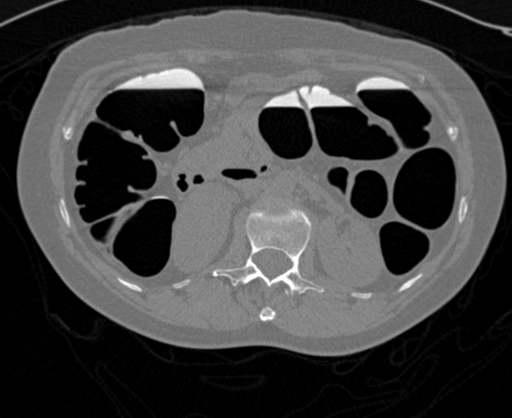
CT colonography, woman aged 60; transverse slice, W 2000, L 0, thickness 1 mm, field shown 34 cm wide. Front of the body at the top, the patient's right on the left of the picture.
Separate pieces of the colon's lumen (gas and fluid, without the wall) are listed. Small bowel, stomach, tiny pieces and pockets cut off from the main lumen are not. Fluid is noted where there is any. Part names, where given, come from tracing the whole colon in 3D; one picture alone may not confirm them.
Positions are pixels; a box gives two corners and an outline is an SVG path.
Position: prone, as the fluid layers on the front side.
The slice lies about 10 cm above the iliac crests. The open lumen of the colon shows in 10 places.
1. Colonic loop, on the patient's right: outline M93 122L140 146L146 152L140 157L153 163L155 178L147 188L128 184L126 190L138 195L136 200L89 222L80 213L86 205L77 202L75 192L78 186L86 184L76 177L78 167L88 164L87 159H79L78 149L85 130Z; 3.4 cm wide.
2. Colonic loop, on the patient's right: x1=91 y1=218 x2=112 y2=239; 0.9 cm wide.
3. Colonic loop, on the patient's right: x1=97 y1=68 x2=203 y2=151; 3.8 cm wide; fluid fills about 25%, tagged bright, near 770 HU, up to 16 mm deep, fluid at x1=115 y1=68 x2=202 y2=91.
4. Colonic loop, on the patient's right: x1=114 y1=199 x2=175 y2=275; 3.5 cm wide.
5. Colonic loop, on the patient's left: outline M316 85L351 103L366 117L368 126L376 125L391 137L396 150L388 156L369 159L328 154L319 144L311 109L306 105L302 110L311 137L309 148L303 155L291 158L273 151L259 127L265 105L277 96Z; 3.4 cm wide; fluid fills about 20%, tagged bright, near 770 HU, up to 16 mm deep, fluid at x1=265 y1=85 x2=353 y2=109.
6. Colonic loop, on the patient's left: x1=328 y1=168 x2=347 y2=191; 1.1 cm wide.
7. Colonic loop, on the patient's left: x1=351 y1=170 x2=386 y2=217; 2.3 cm wide.
8. Colonic loop, on the patient's left: outline M373 77L392 79L409 87L430 116L429 121L422 126L428 133L424 144L407 146L392 122L372 111L363 102L357 86Z; 2.6 cm wide; 20% of it is fluid, tagged (750 HU), up to 10 mm deep, fluid at x1=357 y1=77 x2=410 y2=91.
9. Colonic loop, on the patient's left: x1=380 y1=222 x2=428 y2=273; 2.8 cm wide.
10. Colonic loop, on the patient's left: x1=394 y1=148 x2=454 y2=228; 3.9 cm wide.